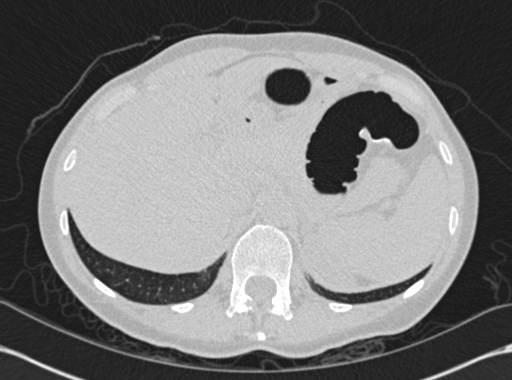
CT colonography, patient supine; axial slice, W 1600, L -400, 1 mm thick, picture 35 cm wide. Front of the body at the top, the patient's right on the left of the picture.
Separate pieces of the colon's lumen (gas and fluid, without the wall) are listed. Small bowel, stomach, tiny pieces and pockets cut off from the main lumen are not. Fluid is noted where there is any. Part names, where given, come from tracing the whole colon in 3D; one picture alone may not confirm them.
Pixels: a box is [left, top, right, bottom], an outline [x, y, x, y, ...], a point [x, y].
Level: about 13 cm above the iliac crests. Colon lumen: 2 pieces.
1. Transverse colon, near the midline: [266, 69, 309, 103]; 2.3 cm wide.
2. Descending colon running into the splenic flexure, on the patient's left: outline [368, 91, 387, 94, 411, 116, 417, 126, 417, 137, 411, 145, 399, 148, 389, 137, 372, 137, 364, 125, 357, 133, 365, 146, 355, 155, 355, 178, 341, 183, 344, 191, 321, 192, 306, 168, 311, 162, 306, 156, 311, 137, 334, 104]; 3.2 cm wide; gas-filled; some tagged residue lies along the wall.